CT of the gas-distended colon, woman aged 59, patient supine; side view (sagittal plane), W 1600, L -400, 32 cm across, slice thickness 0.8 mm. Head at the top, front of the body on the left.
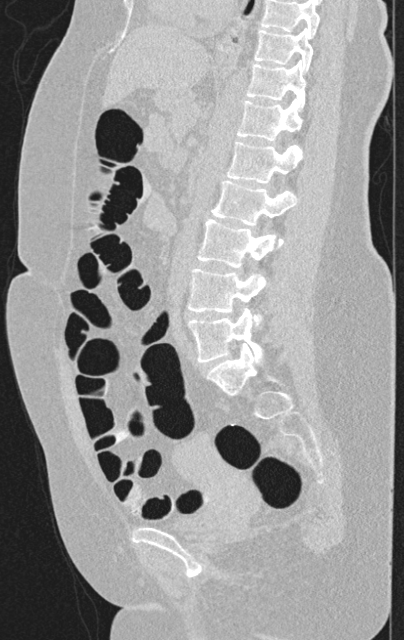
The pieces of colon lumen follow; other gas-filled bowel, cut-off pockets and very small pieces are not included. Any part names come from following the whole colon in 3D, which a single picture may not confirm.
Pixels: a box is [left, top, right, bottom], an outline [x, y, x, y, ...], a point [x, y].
The plane lies 1 cm left of the midline. The open lumen of the colon shows in 6 places.
Cecum at [78, 339, 118, 375]: 2.7 cm wide, gas only. Transverse colon at [96, 110, 142, 162]: 3.3 cm wide, no fluid. Sigmoid colon at [129, 413, 142, 434]: 0.9 cm wide, filled with gas. Sigmoid colon at outline [156, 344, 170, 345, 179, 362, 184, 392, 182, 397, 193, 418, 192, 428, 182, 437, 171, 437, 157, 427, 153, 412, 162, 406, 158, 403, 150, 405, 146, 394, 146, 387, 152, 383, 141, 361, 147, 349]: 2.8 cm wide, no fluid. Upper rectum or lowest sigmoid colon at [215, 426, 259, 468]: 2.8 cm wide, gas only. Rectum at [253, 458, 300, 507]: 3.1 cm wide, filled with gas.